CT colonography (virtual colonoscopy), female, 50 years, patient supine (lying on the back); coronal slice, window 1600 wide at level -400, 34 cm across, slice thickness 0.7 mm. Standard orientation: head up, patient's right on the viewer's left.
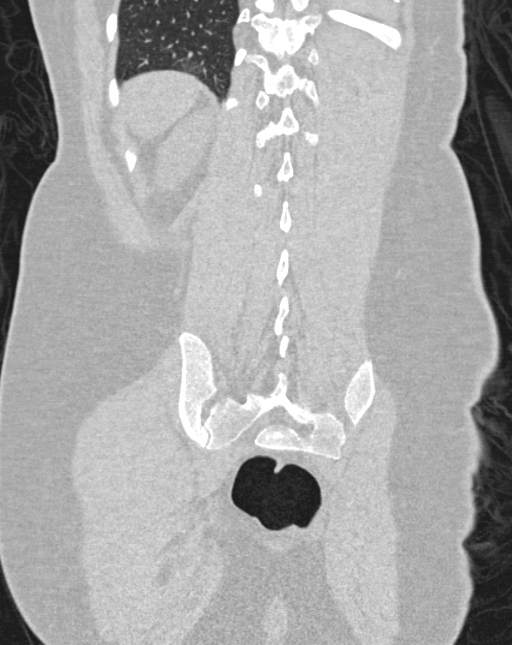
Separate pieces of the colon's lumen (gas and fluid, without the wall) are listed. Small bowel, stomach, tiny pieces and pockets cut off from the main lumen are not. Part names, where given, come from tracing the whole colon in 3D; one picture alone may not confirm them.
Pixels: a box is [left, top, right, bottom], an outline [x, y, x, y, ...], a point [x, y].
One piece of colon lumen.
1. Rectum near the sigmoid colon, near the midline: [232, 456, 320, 529]; 3.7 cm wide; filled with gas.